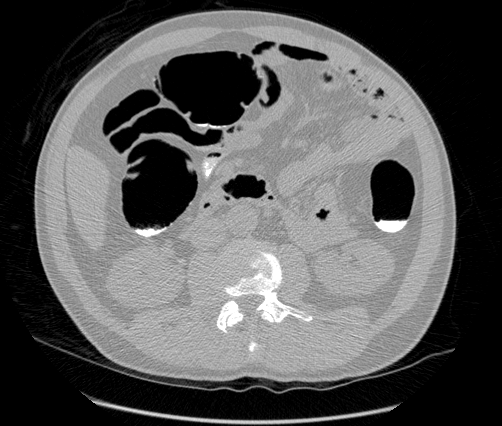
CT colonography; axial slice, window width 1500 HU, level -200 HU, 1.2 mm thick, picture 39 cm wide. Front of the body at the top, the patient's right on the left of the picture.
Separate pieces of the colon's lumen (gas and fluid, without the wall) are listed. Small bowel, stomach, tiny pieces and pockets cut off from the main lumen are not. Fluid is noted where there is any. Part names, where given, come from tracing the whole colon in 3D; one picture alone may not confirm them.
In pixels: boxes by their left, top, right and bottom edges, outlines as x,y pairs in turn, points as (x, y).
The fluid lies against the back wall of the bowel, so the patient is supine (face up).
Height: about 6 cm above the top of the iliac crests. The open lumen of the colon shows in 3 places.
1. Ascending colon, on the patient's right: (l=122, t=140, r=197, b=236); 4.4 cm wide; fluid fills about 5%, tagged (960 HU), up to 9 mm deep, fluid at (l=134, t=225, r=166, b=236).
2. Transverse colon, on the patient's right: (l=160, t=51, r=260, b=124); 5.1 cm wide; gas, with bright residue at its wall.
3. Descending colon, on the patient's left: (l=371, t=160, r=413, b=232); 3.3 cm wide; about 15% fluid, tagged bright, near 1170 HU, up to 12 mm deep, fluid at (l=376, t=218, r=406, b=232).